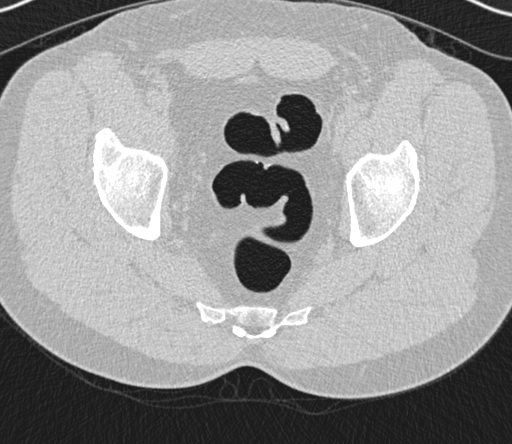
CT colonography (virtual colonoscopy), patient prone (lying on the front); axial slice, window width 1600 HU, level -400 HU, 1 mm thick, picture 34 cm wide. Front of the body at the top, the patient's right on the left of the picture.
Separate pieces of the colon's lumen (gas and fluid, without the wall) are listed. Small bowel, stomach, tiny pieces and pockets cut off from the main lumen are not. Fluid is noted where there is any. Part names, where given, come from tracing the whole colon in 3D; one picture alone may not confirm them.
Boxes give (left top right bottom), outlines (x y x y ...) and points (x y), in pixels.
The slice lies about 13 cm below the top of the iliac crests. The open lumen of the colon shows in 3 places.
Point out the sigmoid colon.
Sigmoid colon near the rectum, near the midline, outline (240 161 261 163 264 170 280 166 301 176 310 198 311 214 308 227 298 239 278 240 265 230 286 223 284 208 289 199 286 193 266 206 249 204 244 192 235 206 220 203 213 182 225 166), 2.4 cm wide; near the midline, outline (288 95 305 97 320 118 320 130 312 145 300 150 283 149 264 155 238 151 227 142 225 128 229 120 245 113 264 119 270 137 278 148 282 139 277 124 284 133 288 133 290 127 288 121 277 113 277 106 282 97), 2.6 cm wide.
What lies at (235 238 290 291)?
Rectum near the sigmoid colon, 3.1 cm wide.
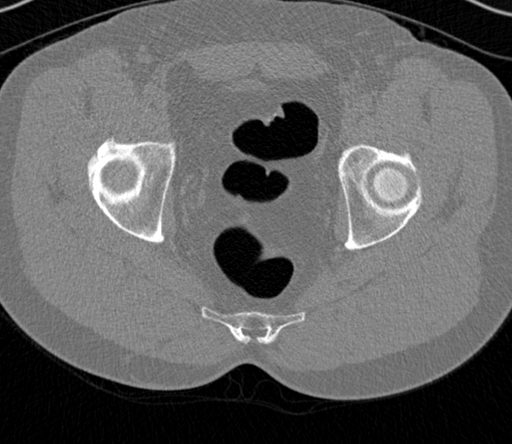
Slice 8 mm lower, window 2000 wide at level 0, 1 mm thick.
The open lumen of the colon shows in 3 places.
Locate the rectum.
Near the midline, outline (239 228 252 236 260 246 255 263 274 258 283 258 291 263 290 277 276 295 260 297 249 293 231 280 220 266 215 255 215 243 222 233), 2.9 cm wide.
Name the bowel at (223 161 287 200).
Sigmoid colon, 2.2 cm wide.
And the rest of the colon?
Sigmoid colon, near the midline, (233 102 317 159), 2.8 cm wide.
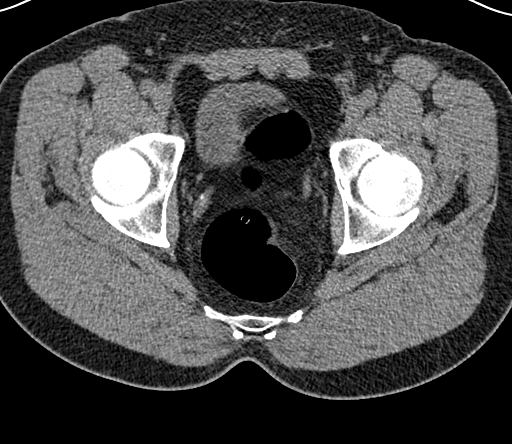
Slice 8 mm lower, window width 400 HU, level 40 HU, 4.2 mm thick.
The open lumen of the colon shows in 2 places.
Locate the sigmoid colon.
Near the midline, (249 115 307 156), 2.5 cm wide.
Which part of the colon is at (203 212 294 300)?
Rectum, 4.1 cm wide.